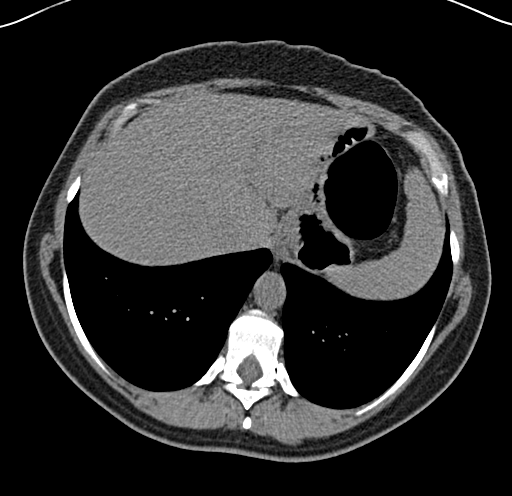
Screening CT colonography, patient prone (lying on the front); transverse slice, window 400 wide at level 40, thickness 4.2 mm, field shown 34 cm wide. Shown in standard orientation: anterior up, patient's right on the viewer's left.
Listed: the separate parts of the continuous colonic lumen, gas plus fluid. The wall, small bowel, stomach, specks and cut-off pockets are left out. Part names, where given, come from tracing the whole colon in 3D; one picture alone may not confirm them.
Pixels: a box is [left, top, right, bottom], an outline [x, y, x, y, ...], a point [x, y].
Height: about 18 cm above the iliac crests. The open lumen of the colon shows in one place.
1. Left colic (splenic) flexure, on the patient's left: [326, 143, 396, 237]; 4.6 cm wide; no fluid.